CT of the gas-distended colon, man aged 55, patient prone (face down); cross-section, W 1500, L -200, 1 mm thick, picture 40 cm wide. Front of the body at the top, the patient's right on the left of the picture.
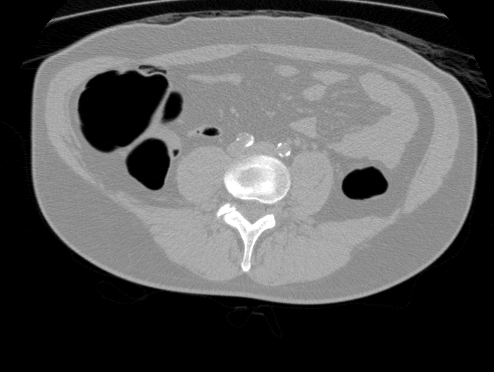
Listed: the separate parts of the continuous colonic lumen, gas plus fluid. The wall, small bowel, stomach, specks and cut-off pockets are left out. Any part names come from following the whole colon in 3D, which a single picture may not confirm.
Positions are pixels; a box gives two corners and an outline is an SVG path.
The slice lies at the iliac crests. The open lumen of the colon shows in 4 places.
Cecum near the ascending colon, on the patient's right, at x1=79 y1=71 x2=167 y2=150: 5.6 cm wide, no fluid. Cecum, on the patient's right, at x1=127 y1=140 x2=168 y2=189: 3.1 cm wide, gas only. Cecum near the ascending colon, on the patient's right, at x1=164 y1=93 x2=180 y2=119: 1.2 cm wide, no fluid. Descending colon near the sigmoid colon, on the patient's left, at x1=343 y1=167 x2=386 y2=198: 2.3 cm wide, filled with gas.